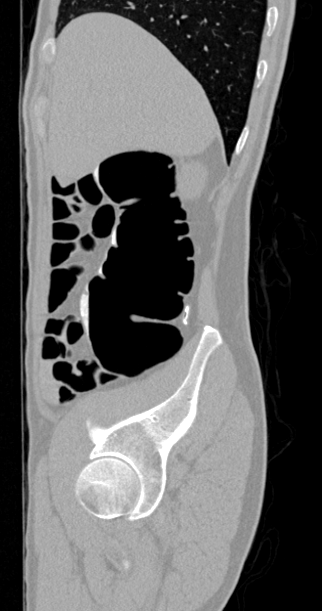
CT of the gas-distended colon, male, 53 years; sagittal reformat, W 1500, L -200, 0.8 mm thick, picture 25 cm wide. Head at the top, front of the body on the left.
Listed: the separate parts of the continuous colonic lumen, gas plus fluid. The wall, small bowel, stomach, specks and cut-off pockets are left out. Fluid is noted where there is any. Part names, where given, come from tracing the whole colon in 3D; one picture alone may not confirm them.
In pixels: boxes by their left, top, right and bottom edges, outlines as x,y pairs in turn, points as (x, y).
Patient prone: fluid settles along the front wall.
The plane lies 8 cm right of the midline. Colon lumen: one piece.
Stretch from the right colic (hepatic) flexure to the cecum at (l=78, t=151, r=193, b=376): 6.2 cm wide, a little fluid, tagged bright, near 420 HU, up to 9 mm deep, fluid at (l=111, t=230, r=117, b=245) and (l=78, t=288, r=89, b=331).